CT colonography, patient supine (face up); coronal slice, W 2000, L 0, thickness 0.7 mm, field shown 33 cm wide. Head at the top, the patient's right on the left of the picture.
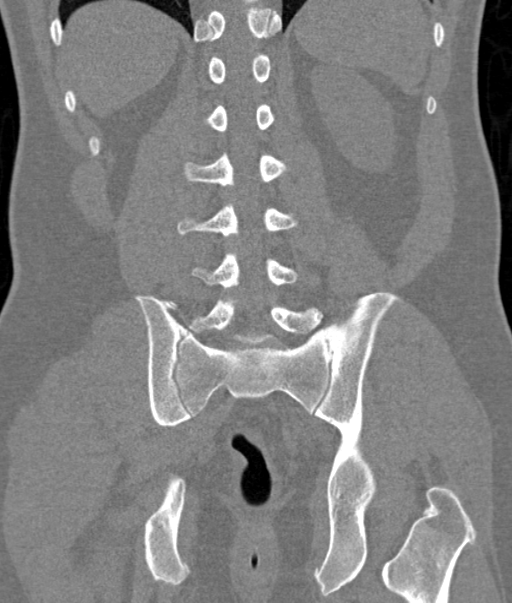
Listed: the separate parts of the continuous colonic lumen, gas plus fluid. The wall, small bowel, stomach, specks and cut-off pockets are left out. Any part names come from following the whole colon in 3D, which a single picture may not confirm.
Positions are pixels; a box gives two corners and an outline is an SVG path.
Colon lumen: one piece.
1. Rectum, near the midline: outline M237 436H242L259 451L268 473V494L263 501H259L258 503H251L244 494L242 480L249 461L241 451L233 446V440Z; 1.8 cm wide; filled with gas.